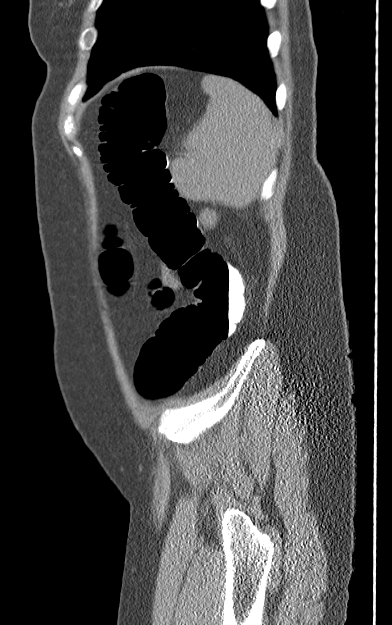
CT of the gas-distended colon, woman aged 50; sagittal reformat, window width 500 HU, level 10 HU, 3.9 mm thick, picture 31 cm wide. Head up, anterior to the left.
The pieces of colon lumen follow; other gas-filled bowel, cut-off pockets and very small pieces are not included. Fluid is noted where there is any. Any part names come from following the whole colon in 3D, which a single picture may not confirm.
Pixels: a box is [left, top, right, bottom], an outline [x, y, x, y, ...], a point [x, y].
Position: supine (face up), as the fluid layers on the posterior side.
The plane lies 11 cm left of the midline. Colon lumen: 3 pieces.
Descending colon running into the left colic (splenic) flexure at outline [143, 74, 162, 83, 164, 128, 158, 142, 146, 139, 151, 146, 139, 153, 164, 155, 165, 185, 172, 184, 169, 191, 185, 202, 185, 214, 194, 216, 202, 238, 176, 268, 138, 226, 139, 205, 123, 200, 119, 188, 126, 183, 110, 180, 105, 165, 112, 161, 104, 162, 99, 149, 109, 142, 100, 137, 108, 131, 101, 128, 100, 111, 116, 109, 103, 103, 104, 97]: 3.9 cm wide. Transverse colon at [100, 250, 131, 282]: 2.4 cm wide. Descending colon near the sigmoid colon at outline [205, 251, 218, 256, 240, 275, 240, 318, 233, 331, 219, 339, 180, 386, 163, 395, 146, 395, 135, 377, 143, 347, 158, 336, 161, 324, 175, 311, 204, 303, 195, 292, 205, 278, 202, 276, 195, 285, 187, 286, 179, 270]: 4.1 cm wide, 10% of it is fluid, tagged bright, near 750 HU, up to 14 mm deep, fluid at [226, 265, 243, 333].